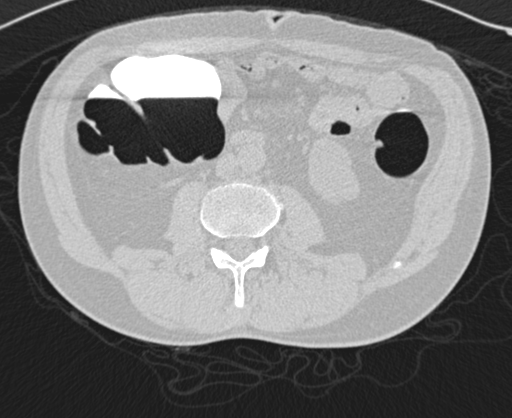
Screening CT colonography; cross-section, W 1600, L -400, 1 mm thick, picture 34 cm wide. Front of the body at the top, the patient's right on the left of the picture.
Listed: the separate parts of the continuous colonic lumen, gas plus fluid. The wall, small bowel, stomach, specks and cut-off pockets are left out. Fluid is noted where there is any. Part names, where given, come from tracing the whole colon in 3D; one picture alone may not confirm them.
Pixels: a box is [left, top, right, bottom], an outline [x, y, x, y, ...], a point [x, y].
Patient prone: fluid settles along the front wall.
Level: about 5 cm above the top of the iliac crests. 2 separate pieces of colon lumen.
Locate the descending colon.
On the patient's left, [376, 109, 427, 176], 2.9 cm wide.
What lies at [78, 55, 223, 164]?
Stretch from the ascending colon to the cecum, 6.0 cm wide, 35% of it is fluid, tagged bright, near 950 HU, up to 31 mm deep, fluid at [90, 55, 217, 101].
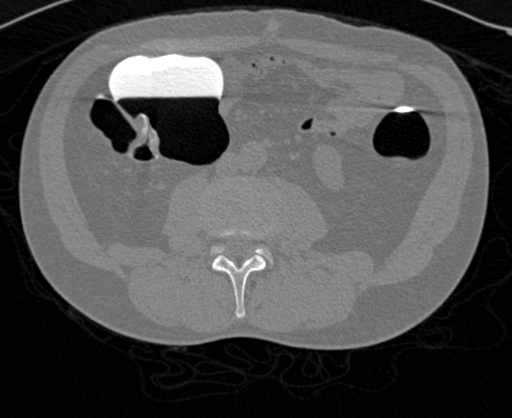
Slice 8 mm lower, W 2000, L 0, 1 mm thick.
Colon lumen: 3 pieces.
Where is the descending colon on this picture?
On the patient's left, [373, 106, 429, 157], 3.0 cm wide, about 5% fluid, contrast-tagged, about 1380 HU, up to 6 mm deep, fluid at [391, 106, 415, 114].
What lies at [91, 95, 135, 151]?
Ascending colon near the cecum, 1.7 cm wide, a trace of fluid.
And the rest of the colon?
Cecum near the ascending colon, on the patient's right, [113, 54, 228, 164], 5.1 cm wide, fluid fills about 50%, contrast-tagged, about 980 HU, up to 32 mm deep, fluid at [113, 54, 219, 101].
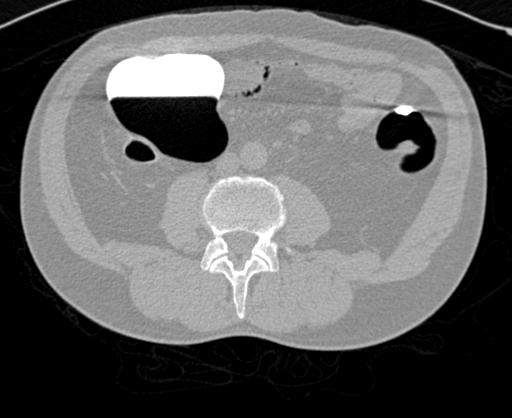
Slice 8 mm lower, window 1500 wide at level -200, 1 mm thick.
2 separate pieces of colon lumen.
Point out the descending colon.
On the patient's left, outline [400, 105, 411, 106, 419, 113, 434, 139, 431, 159, 416, 170, 408, 171, 402, 168, 405, 158, 415, 154, 421, 147, 412, 139, 399, 141, 391, 148, 381, 147, 377, 140, 381, 121], 2.2 cm wide, 10% of it is fluid, contrast-tagged, about 2560 HU, up to 8 mm deep, fluid at [394, 105, 415, 116].
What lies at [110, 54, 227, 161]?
Cecum, 5.7 cm wide, about 45% fluid, contrast-tagged, about 950 HU, up to 31 mm deep, fluid at [110, 54, 217, 100].